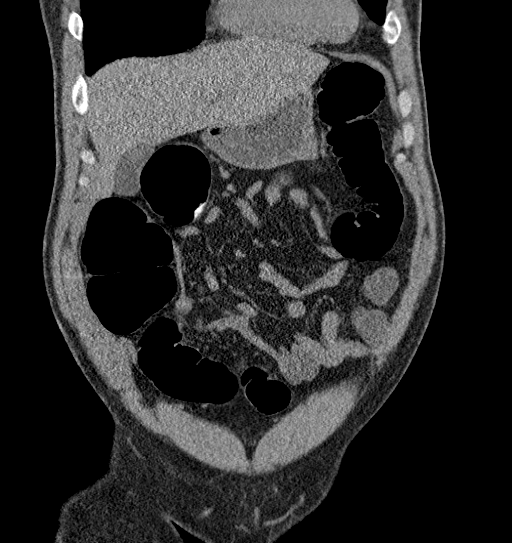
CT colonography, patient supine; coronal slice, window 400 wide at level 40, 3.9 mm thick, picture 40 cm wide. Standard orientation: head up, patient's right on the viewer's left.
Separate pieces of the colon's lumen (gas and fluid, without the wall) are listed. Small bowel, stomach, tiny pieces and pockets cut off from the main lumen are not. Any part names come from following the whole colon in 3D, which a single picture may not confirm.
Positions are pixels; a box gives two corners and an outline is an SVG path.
7 separate pieces of colon lumen.
Cecum near the ascending colon, on the patient's right, at x1=82 y1=199 x2=174 y2=333: 4.7 cm wide, no fluid. Sigmoid colon, on the patient's right, at outline M161 323L172 325L177 334L171 343L172 348L179 345L198 354L194 367L208 361L226 370L233 379L232 391L226 398L214 401L180 398L161 389L146 374L139 361L140 351L145 347L141 341L151 328Z: 3.3 cm wide, gas only. Transverse colon near the hepatic flexure, on the patient's right, at x1=142 y1=147 x2=209 y2=219: 5.0 cm wide, gas-filled; some tagged residue lies along the wall. Sigmoid colon, near the midline, at x1=243 y1=369 x2=254 y2=380: 0.5 cm wide, no fluid. Sigmoid colon, on the patient's left, at outline M261 374L264 375V381L267 384L271 381L279 382L287 389L289 395L288 401L282 408L268 413L259 410L260 406L250 399L247 393V387Z: 2.3 cm wide, no fluid. Transverse colon near the left colic (splenic) flexure, on the patient's left, at x1=318 y1=65 x2=383 y2=122: 3.9 cm wide, gas-filled, no fluid. Transverse colon, on the patient's left, at outline M361 121L375 124L382 162L392 176L401 205L400 220L389 247L364 259L344 254L334 243V229L345 216L351 217L355 229L363 225L359 219L362 213L369 212L379 219L382 215L374 208L381 203L359 193L361 183L348 182L339 163L345 156L335 153V144L328 138L335 125Z: 3.1 cm wide, filled with gas.